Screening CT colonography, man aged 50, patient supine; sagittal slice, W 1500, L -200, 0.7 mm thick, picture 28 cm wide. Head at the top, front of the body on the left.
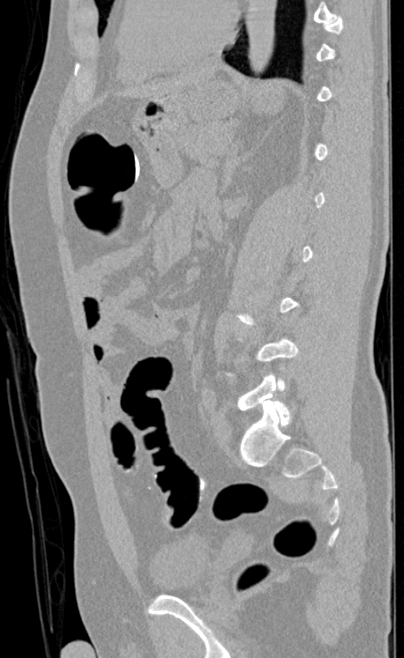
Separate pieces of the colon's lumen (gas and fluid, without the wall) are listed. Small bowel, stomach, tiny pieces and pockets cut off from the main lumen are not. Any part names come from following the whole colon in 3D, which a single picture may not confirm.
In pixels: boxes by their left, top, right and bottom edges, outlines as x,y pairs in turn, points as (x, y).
The plane lies 3 cm left of the midline. 6 separate pieces of colon lumen.
1. Transverse colon: (l=68, t=134, r=134, b=233); 3.3 cm wide; gas, with bright residue at its wall.
2. Sigmoid colon: (l=111, t=423, r=134, b=467); 1.5 cm wide; gas-filled, no fluid.
3. Sigmoid colon: outline (149,357,165,358,170,363,171,374,164,389,148,389,144,394,159,401,173,453,198,480,204,481,195,510,179,526,171,523,175,510,168,503,171,490,163,490,157,481,158,473,166,466,155,464,153,454,161,448,157,445,149,449,145,444,145,436,157,427,137,427,134,417,121,406,131,371); 2.2 cm wide; under 5% fluid, contrast-tagged, about 300 HU, up to 5 mm deep, fluid at (l=198, t=480, r=204, b=500).
4. Sigmoid colon near the rectum: (l=213, t=485, r=267, b=519); 2.0 cm wide; no fluid.
5. Rectum: outline (255,565,262,565,266,568,267,573,259,581,247,586,246,588,239,588,238,583,241,576,247,569,254,567); 1.1 cm wide; filled with gas.
6. Rectum: (l=274, t=523, r=315, b=555); 2.2 cm wide; gas only.